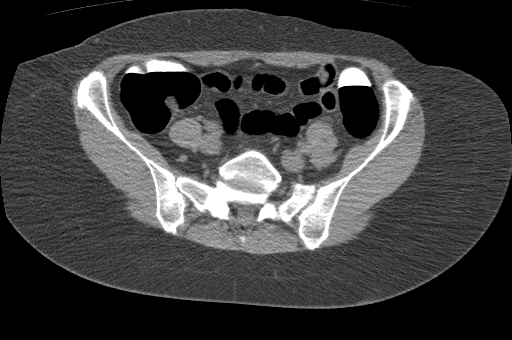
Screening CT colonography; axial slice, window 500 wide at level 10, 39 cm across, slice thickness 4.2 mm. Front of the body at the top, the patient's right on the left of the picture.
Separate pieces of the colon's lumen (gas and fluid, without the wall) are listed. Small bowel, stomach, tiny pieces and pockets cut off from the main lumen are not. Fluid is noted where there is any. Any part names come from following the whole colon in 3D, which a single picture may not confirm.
Boxes give (left top right bottom), outlines (x y x y ...) and points (x y), in pixels.
Patient prone: fluid settles along the front wall.
Level: about 4 cm below the iliac crests. Colon lumen: 3 pieces.
Cecum, on the patient's right, at outline (151 61 179 64 197 80 199 87 195 98 185 105 174 93 169 92 164 96 162 104 168 118 163 127 156 131 142 130 137 126 122 93 126 71 131 68 145 69): 3.3 cm wide, about 15% fluid, contrast-tagged, about 610 HU, up to 12 mm deep, fluid at (126 61 187 76). Sigmoid colon, near the midline, at (221 102 236 126): 1.0 cm wide. Junction of the sigmoid and descending colon, on the patient's left, at (339 68 376 135): 2.6 cm wide, fluid fills about 25%, tagged (1180 HU), up to 16 mm deep, fluid at (339 68 370 88).